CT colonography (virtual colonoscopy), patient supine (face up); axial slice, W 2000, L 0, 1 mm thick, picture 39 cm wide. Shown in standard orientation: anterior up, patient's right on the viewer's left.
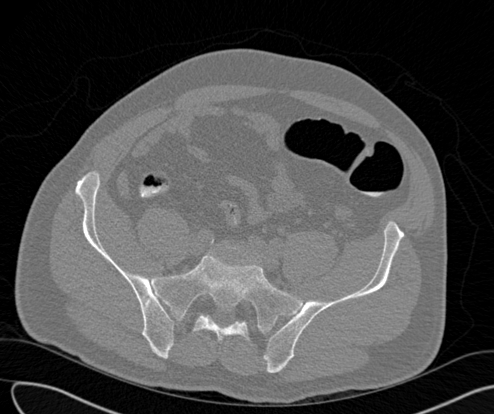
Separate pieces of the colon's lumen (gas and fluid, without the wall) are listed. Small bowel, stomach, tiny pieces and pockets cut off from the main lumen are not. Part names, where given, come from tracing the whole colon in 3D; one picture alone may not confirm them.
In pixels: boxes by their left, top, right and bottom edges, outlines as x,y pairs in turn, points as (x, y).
Level: about 6 cm below the top of the iliac crests. Colon lumen: 2 pieces.
1. Sigmoid colon, on the patient's left: outline (307,119,325,120,339,125,345,135,353,133,359,137,363,147,347,169,343,170,321,158,301,155,288,147,285,141,286,133,293,124); 3.0 cm wide; gas only.
2. Sigmoid colon, on the patient's left: (l=350, t=142, r=402, b=196); 3.0 cm wide; 5% of it is fluid, tagged (500 HU), up to 5 mm deep, fluid at (l=362, t=191, r=386, b=196).